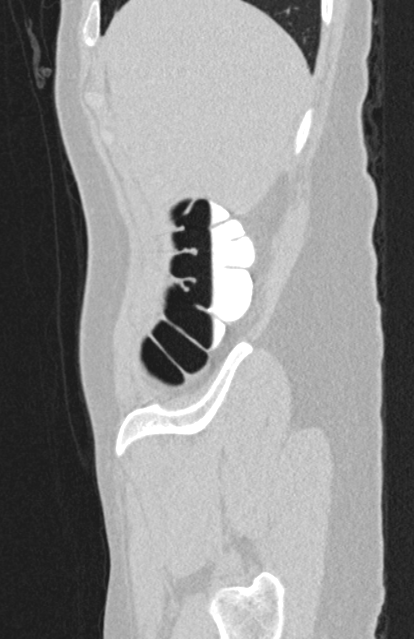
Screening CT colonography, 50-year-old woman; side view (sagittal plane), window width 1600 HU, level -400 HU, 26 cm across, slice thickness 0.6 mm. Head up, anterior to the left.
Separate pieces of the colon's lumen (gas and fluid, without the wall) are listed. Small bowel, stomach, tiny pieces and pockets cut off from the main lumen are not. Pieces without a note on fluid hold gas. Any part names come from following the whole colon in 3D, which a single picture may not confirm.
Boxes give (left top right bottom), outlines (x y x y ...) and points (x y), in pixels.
Position: supine (face up), as the fluid layers on the back side.
The plane lies 11 cm right of the midline. The open lumen of the colon shows in 3 places.
| Part | Place | Width | Content |
| --- | --- | --- | --- |
| ascending colon near the cecum | outline (147 338 149 338 179 370 182 375 182 382 176 384 165 382 151 373 147 368 142 359 143 343) | 1.4 cm | gas |
| ascending colon near the cecum | outline (161 321 164 321 205 353 206 359 200 368 194 371 187 371 168 354 153 334 153 330) | 1.6 cm | gas |
| ascending colon | (165 200 254 348) | 3.5 cm | fluid fills about 50%, tagged (580 HU), up to 30 mm deep, fluid at (207 202 254 348) |